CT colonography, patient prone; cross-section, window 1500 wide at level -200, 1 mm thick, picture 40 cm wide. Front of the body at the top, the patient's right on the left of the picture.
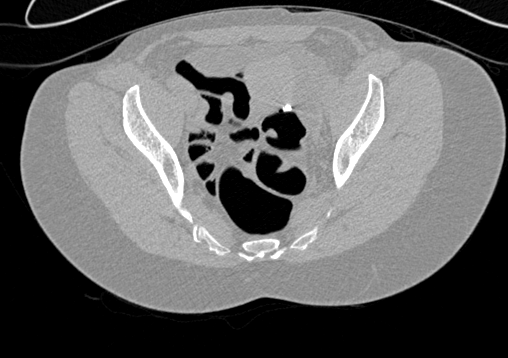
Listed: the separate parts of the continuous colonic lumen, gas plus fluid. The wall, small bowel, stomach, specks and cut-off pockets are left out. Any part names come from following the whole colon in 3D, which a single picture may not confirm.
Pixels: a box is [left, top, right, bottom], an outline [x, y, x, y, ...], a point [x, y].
Level: about 9 cm below the iliac crests. The open lumen of the colon shows in 3 places.
Sigmoid colon near the rectum, near the midline, at outline [229, 168, 237, 170, 244, 178, 268, 193, 291, 203, 288, 219, 281, 228, 254, 233, 236, 224, 223, 205, 219, 191, 221, 177]: 3.5 cm wide, no fluid. Sigmoid colon, near the midline, at outline [261, 153, 276, 156, 280, 160, 275, 173, 283, 173, 292, 168, 298, 169, 305, 178, 303, 188, 298, 193, 291, 194, 283, 193, 265, 184, 259, 178, 256, 170]: 1.9 cm wide, filled with gas. Sigmoid colon, near the midline, at outline [280, 110, 284, 114, 293, 113, 305, 130, 304, 134, 298, 140, 299, 145, 297, 147, 280, 148, 272, 145, 267, 140, 267, 138, 277, 139, 278, 133, 273, 127, 268, 127, 264, 131, 262, 123, 267, 117, 279, 114]: 2.0 cm wide, gas-filled; some tagged residue lies along the wall.